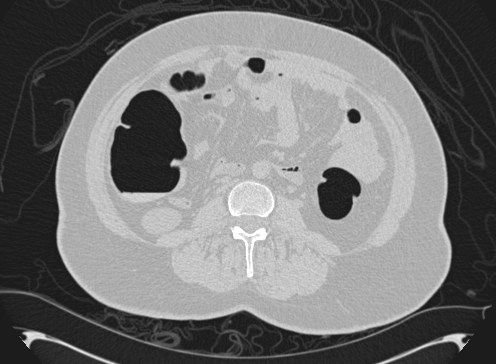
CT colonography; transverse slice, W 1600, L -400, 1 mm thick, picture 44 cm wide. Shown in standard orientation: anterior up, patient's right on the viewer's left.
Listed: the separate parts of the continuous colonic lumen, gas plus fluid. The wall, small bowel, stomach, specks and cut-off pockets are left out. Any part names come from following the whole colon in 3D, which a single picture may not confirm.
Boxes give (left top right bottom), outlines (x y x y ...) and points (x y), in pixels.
Patient supine (lying on the back): fluid settles along the posterior wall.
Level: about 4 cm above the iliac crests. Colon lumen: 3 pieces.
Ascending colon near the cecum, on the patient's right, at (111 90 185 200): 5.2 cm wide, fluid fills about 5%, not tagged, about 90 HU, up to 9 mm deep, fluid at (121 191 166 200). Transverse colon, on the patient's right, at (171 71 204 90): 1.3 cm wide, no fluid. Descending colon, on the patient's left, at (318 168 359 218): 2.9 cm wide, no fluid.